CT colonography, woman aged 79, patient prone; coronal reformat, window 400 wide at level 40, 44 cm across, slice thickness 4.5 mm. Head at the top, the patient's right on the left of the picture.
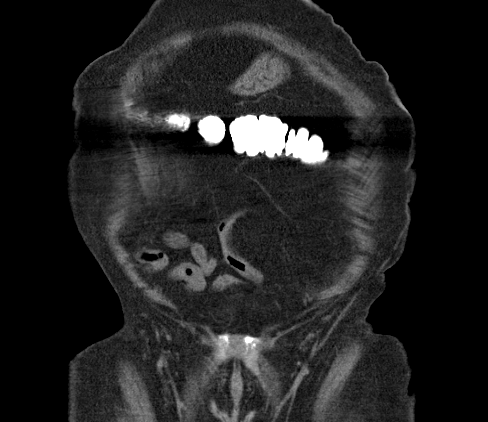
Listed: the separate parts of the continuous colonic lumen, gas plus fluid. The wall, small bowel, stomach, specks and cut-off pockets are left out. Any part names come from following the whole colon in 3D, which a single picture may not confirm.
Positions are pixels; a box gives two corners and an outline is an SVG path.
One piece of colon lumen.
1. Transverse colon, across the midline: outline M247 116L276 118L290 131L304 129L309 136L318 137L322 142L320 157L308 159L284 149L273 155L263 150L249 154L234 148L228 131L216 141L200 132V122L204 118H218L228 126L236 118Z; 3.3 cm wide; filled with fluid, contrast-tagged, about 1390 HU.